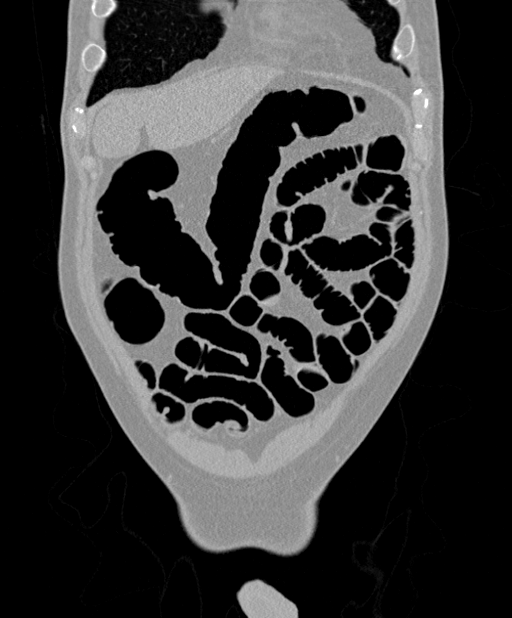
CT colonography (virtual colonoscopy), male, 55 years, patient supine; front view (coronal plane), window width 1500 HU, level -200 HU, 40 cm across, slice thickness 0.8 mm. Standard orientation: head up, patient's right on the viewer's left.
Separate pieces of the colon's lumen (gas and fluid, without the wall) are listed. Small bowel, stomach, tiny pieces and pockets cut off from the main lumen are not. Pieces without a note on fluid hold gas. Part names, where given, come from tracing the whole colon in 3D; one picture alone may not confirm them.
Boxes give (left top right bottom), outlines (x y x y ...) and points (x y), in pixels.
3 separate pieces of colon lumen.
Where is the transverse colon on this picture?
Across the midline, outline (312 87 344 94 352 117 323 135 307 136 297 122 290 124 295 136 277 146 279 163 267 177 249 261 224 309 184 304 113 251 115 233 106 232 98 217 100 198 125 162 163 151 175 162 176 177 146 193 151 201 167 198 180 231 198 245 221 285 218 248 206 224 227 152 266 95 295 90 307 95), 4.9 cm wide; on the patient's left, (354 97 364 111), 0.6 cm wide.
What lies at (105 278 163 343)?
Cecum near the ascending colon, 3.8 cm wide.